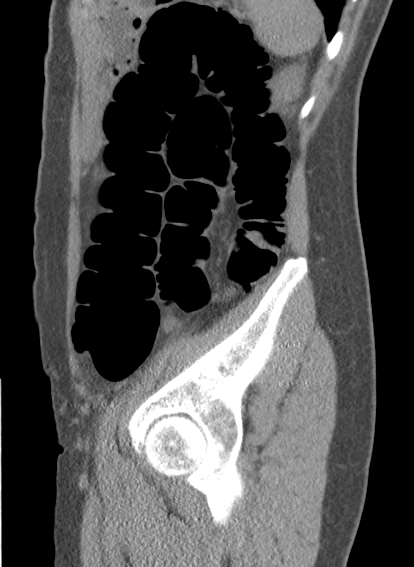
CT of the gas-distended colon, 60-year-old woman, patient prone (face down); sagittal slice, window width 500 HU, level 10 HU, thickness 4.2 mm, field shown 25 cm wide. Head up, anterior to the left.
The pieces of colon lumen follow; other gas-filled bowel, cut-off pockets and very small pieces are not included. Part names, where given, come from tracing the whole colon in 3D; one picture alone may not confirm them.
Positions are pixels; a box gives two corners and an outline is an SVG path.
The plane lies 8 cm left of the midline. The open lumen of the colon shows in 6 places.
1. Stretch from the descending colon to the transverse colon: outline M178 4L226 13L248 29L266 55L253 67L268 69L259 81L264 106L250 114L260 120L274 116L282 128L281 138L268 143L288 157L279 183L283 206L276 218L242 215L256 199L237 198L234 179L244 167L234 158L236 107L225 99L226 88L208 86L216 69L203 76L192 51L186 71L196 79L193 94L174 111L160 108L169 120L162 139L157 148L138 149L158 156L167 173L161 190L137 189L159 197L157 230L133 232L154 243L150 262L136 266L152 277L151 293L138 299L153 304L157 323L141 361L112 379L98 369L87 347L78 349L73 335L78 308L93 305L79 299L81 277L101 272L87 263L89 249L104 244L95 238L94 225L116 212L103 199L106 185L120 175L107 158L112 140L106 116L118 103L122 81L140 76L147 64L141 47L150 21Z; 4.2 cm wide; gas-filled, no fluid.
2. Junction of the sigmoid and descending colon: x1=156 y1=225 x2=208 y2=310; 2.1 cm wide; filled with gas.
3. Sigmoid colon: x1=166 y1=183 x2=214 y2=224; 1.6 cm wide; filled with gas.
4. Sigmoid colon: x1=169 y1=99 x2=229 y2=182; 2.6 cm wide; filled with gas.
5. Descending colon: outline M246 240L260 251L272 253L275 259H270L266 270H261L255 278L249 280L235 268L231 267L230 271L229 270L232 260L246 250V245L244 243Z; 1.6 cm wide; filled with gas.
6. Descending colon: x1=247 y1=223 x2=280 y2=240; 0.5 cm wide; filled with gas.